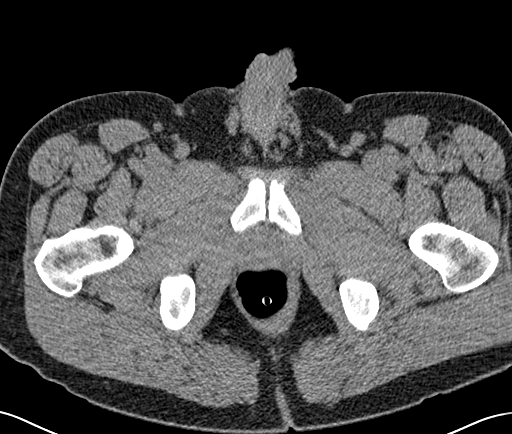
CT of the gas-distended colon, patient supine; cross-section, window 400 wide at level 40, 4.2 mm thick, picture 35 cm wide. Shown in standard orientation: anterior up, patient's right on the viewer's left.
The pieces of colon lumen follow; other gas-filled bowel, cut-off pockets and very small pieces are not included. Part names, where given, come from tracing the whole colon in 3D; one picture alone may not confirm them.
Positions are pixels; a box gives two corners and an outline is an SVG path.
Level: about 20 cm below the iliac crests. Colon lumen: one piece.
Rectum, near the midline, at x1=239 y1=273 x2=284 y2=312: 1.6 cm wide, gas-filled, no fluid.